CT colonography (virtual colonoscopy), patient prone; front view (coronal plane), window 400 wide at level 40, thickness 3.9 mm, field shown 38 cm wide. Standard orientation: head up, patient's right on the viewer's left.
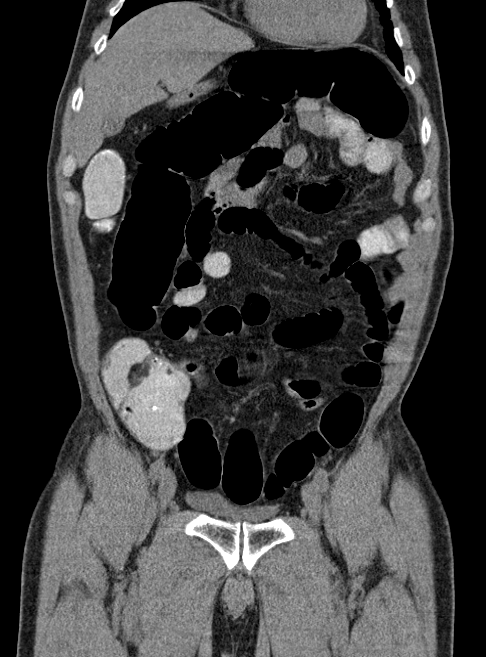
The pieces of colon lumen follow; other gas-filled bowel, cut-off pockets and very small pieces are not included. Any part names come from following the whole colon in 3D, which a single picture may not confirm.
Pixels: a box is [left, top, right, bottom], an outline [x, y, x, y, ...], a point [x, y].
8 separate pieces of colon lumen.
1. Colon, on the patient's right: [85, 150, 127, 230]; 3.0 cm wide; fluid-filled, almost no gas, about 130 HU.
2. Colon, across the midline: outline [296, 51, 309, 52, 312, 60, 314, 54, 330, 61, 351, 52, 375, 59, 405, 102, 401, 125, 388, 135, 366, 129, 331, 98, 335, 78, 320, 93, 296, 85, 282, 101, 261, 92, 256, 97, 281, 113, 248, 147, 227, 157, 219, 151, 219, 162, 201, 176, 164, 168, 187, 186, 183, 242, 163, 294, 150, 305, 152, 322, 142, 329, 130, 324, 111, 286, 117, 237, 141, 168, 148, 164, 138, 158, 140, 145, 159, 129, 192, 117, 196, 107, 217, 95, 247, 98, 229, 82, 236, 65]; 4.9 cm wide; filled with gas.
3. Colon, on the patient's right: [179, 421, 220, 486]; 2.9 cm wide; filled with gas.
4. Colon, near the midline: [223, 433, 261, 501]; 3.0 cm wide; gas only.
5. Colon, near the midline: [268, 477, 281, 493]; 0.9 cm wide; filled with gas.
6. Colon, on the patient's left: outline [296, 442, 303, 444, 313, 461, 311, 467, 304, 476, 300, 479, 292, 479, 286, 486, 280, 480, 276, 466, 278, 459, 285, 449]; 2.5 cm wide; gas only.
7. Colon, on the patient's left: [307, 435, 325, 452]; 1.1 cm wide; gas only.
8. Colon, on the patient's left: [322, 395, 361, 445]; 2.8 cm wide; no fluid.